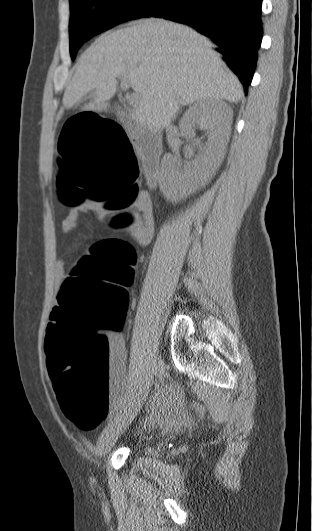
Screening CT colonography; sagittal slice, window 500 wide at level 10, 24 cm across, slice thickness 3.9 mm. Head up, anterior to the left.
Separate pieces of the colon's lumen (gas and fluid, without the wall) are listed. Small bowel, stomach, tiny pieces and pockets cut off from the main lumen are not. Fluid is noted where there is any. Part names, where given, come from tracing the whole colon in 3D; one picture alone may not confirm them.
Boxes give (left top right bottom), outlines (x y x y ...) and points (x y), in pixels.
Position: supine (face up), as the fluid layers on the posterior side.
The plane lies 4 cm right of the midline. 5 separate pieces of colon lumen.
1. Cecum near the ascending colon: (45 277 133 429); 4.5 cm wide; fluid fills about 15%, untagged (30 HU), up to 21 mm deep, fluid at (107 342 133 414).
2. Transverse colon running into the hepatic flexure: outline (61 176 72 186 78 189 81 196 78 202 71 204 65 202 62 199 58 185 59 178); 1.4 cm wide.
3. Hepatic flexure running into the ascending colon: (59 113 137 200); 5.0 cm wide.
4. Ascending colon: outline (107 239 126 242 133 250 133 263 118 262 131 268 132 276 129 284 90 274 72 273 83 258 100 258 91 249 97 242); 2.0 cm wide.
5. Ascending colon near the hepatic flexure: outline (134 185 136 186 137 191 145 192 135 194 132 200 125 206 117 208 107 206 113 198); 1.1 cm wide; almost all gas.